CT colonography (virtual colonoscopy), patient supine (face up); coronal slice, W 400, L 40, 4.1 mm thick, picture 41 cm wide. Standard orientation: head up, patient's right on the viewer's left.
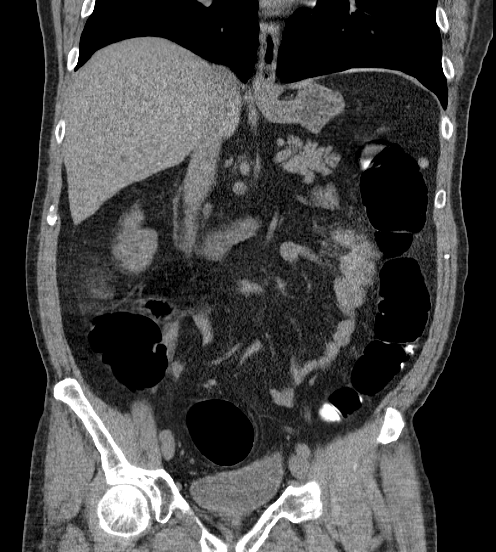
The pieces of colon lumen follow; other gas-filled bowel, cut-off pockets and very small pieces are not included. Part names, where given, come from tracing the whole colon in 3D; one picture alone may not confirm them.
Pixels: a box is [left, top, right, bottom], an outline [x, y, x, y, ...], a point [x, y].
The open lumen of the colon shows in 7 places.
1. Cecum, on the patient's right: [91, 315, 166, 384]; 3.7 cm wide; almost all gas.
2. Upper rectum or lowest sigmoid colon, near the midline: [189, 401, 252, 463]; 4.5 cm wide; no fluid.
3. Sigmoid-descending junction, on the patient's left: [333, 392, 354, 410]; 1.4 cm wide; gas, with bright residue at its wall.
4. Sigmoid-descending junction, on the patient's left: outline [375, 342, 381, 343, 387, 348, 394, 345, 402, 353, 402, 356, 397, 369, 380, 387, 373, 389, 371, 392, 364, 392, 355, 386, 353, 373, 362, 357, 368, 355, 365, 353, 366, 349, 371, 343]; 2.6 cm wide; no fluid.
5. Descending colon near the splenic flexure, on the patient's left: [358, 142, 426, 229]; 4.6 cm wide; about 10% fluid, about 160 HU, fluid at [358, 143, 392, 166].
6. Descending colon, on the patient's left: [376, 259, 429, 341]; 3.1 cm wide; no fluid.
7. Descending colon, on the patient's left: [378, 233, 408, 253]; 1.5 cm wide; no fluid.